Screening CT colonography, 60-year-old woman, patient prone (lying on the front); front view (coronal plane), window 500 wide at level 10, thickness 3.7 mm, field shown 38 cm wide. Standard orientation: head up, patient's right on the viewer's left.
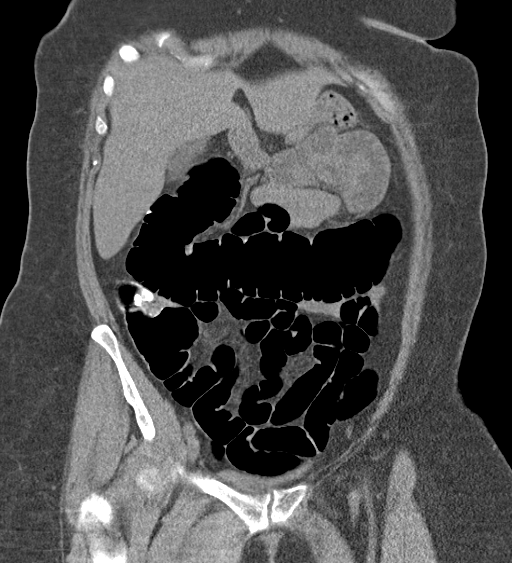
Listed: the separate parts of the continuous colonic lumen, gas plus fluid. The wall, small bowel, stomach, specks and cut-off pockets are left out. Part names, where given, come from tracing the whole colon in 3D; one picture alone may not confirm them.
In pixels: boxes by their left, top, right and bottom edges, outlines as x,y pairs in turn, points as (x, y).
The open lumen of the colon shows in 4 places.
1. Cecum, on the patient's right: (l=117, t=282, r=150, b=307); 1.7 cm wide; both gas and fluid.
2. Transverse colon near the right colic (hepatic) flexure, across the midline: outline (215,160,234,170,237,194,227,195,234,204,225,217,212,218,182,245,186,258,194,245,217,241,221,247,226,234,245,246,263,233,281,244,290,232,311,248,320,233,364,220,378,231,374,220,386,216,396,222,398,237,379,278,362,291,354,284,348,296,340,291,337,300,306,299,301,289,295,301,280,287,278,297,259,295,257,286,250,295,227,277,215,289,216,298,200,298,196,287,188,305,144,284,145,278,128,270,127,259,140,247,134,243,143,224,150,224,146,216,155,214,151,207,164,195,176,200,194,171); 4.3 cm wide; no fluid.
3. Cecum, on the patient's right: outline (166,308,185,308,194,319,196,336,187,346,179,347,175,352,186,353,180,366,161,378,154,373,150,361,140,351,129,328,127,315,151,320); 3.1 cm wide; no fluid.
4. Sigmoid colon, on the patient's left: outline (364,373,370,373,375,377,371,397,357,410,344,415,340,414,339,411,341,404,346,400,345,392,348,385); 1.8 cm wide; filled with gas.